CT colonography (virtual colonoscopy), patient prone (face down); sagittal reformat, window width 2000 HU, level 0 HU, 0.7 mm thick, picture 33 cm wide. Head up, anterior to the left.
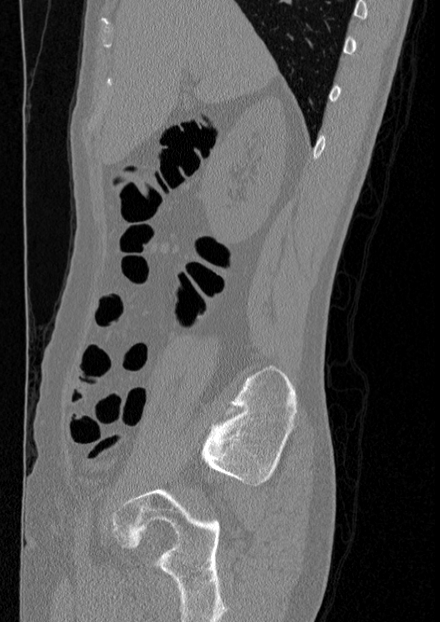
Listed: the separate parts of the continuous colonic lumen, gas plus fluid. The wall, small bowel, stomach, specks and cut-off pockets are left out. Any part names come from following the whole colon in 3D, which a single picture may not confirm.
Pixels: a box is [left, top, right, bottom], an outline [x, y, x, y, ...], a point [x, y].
The plane lies 6 cm right of the midline. 6 separate pieces of colon lumen.
Sigmoid colon at [89, 436, 116, 457]: 0.6 cm wide, gas-filled, no fluid. Transverse colon at [120, 183, 161, 221]: 2.0 cm wide, gas-filled, no fluid. Transverse colon near the hepatic flexure at outline [193, 121, 199, 129, 202, 126, 210, 129, 212, 127, 216, 134, 214, 142, 206, 156, 202, 155, 200, 149, 193, 147, 192, 150, 199, 160, 197, 168, 187, 175, 178, 165, 177, 170, 183, 180, 172, 188, 161, 171, 161, 154, 168, 146, 166, 143, 162, 145, 160, 140, 166, 130, 177, 126, 183, 133, 184, 127, 181, 124]: 1.9 cm wide, gas-filled, no fluid. Cecum at outline [182, 273, 204, 303, 204, 309, 201, 312, 200, 309, 198, 310, 189, 325, 185, 325, 184, 323, 183, 325, 176, 313, 179, 302, 178, 292, 179, 289, 181, 290, 183, 288, 178, 276]: 1.7 cm wide, gas-filled, no fluid. Cecum at outline [194, 262, 209, 269, 222, 279, 223, 286, 221, 290, 214, 292, 210, 295, 207, 294, 200, 287, 187, 271, 186, 267, 189, 263]: 1.5 cm wide, gas-filled, no fluid. Cecum at [196, 237, 228, 265]: 1.5 cm wide, gas only.